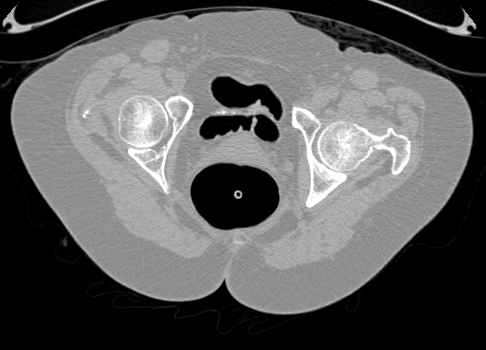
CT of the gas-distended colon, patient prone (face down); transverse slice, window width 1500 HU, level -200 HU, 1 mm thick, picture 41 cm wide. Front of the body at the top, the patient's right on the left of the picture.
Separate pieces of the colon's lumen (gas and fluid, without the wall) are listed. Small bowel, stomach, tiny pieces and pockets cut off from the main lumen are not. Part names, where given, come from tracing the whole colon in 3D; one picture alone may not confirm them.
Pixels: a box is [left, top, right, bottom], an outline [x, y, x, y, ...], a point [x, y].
Height: about 15 cm below the top of the iliac crests. The open lumen of the colon shows in one place.
Colon, near the midline, at [191, 164, 278, 228]: 5.3 cm wide, no fluid.